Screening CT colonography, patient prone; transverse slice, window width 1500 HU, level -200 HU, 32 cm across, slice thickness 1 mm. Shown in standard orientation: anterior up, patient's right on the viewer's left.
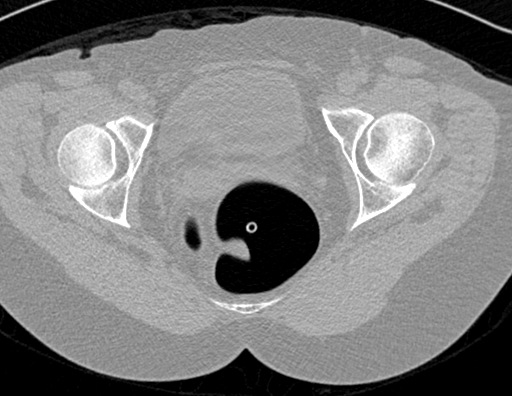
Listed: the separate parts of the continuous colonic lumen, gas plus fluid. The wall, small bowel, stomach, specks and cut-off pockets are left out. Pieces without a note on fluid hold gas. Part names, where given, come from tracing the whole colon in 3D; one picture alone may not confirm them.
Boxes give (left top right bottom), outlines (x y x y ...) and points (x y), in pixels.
The slice lies about 13 cm below the iliac crests. Colon lumen: 2 pieces.
1. Rectosigmoid region: (186 227 199 247); 0.6 cm wide.
2. Rectum near the sigmoid colon, near the midline: (216 183 318 292); 4.5 cm wide.